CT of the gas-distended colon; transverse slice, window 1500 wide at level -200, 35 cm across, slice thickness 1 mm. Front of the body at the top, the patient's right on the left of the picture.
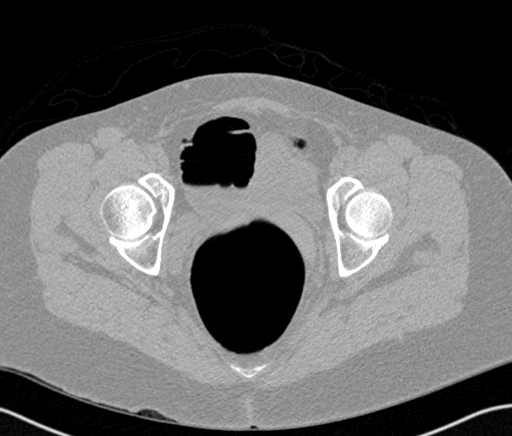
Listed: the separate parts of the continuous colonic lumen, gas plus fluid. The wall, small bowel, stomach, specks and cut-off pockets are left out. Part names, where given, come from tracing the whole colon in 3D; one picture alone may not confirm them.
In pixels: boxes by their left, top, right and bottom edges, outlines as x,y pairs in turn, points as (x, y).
Patient supine (face up): fluid settles along the posterior wall.
Level: about 11 cm below the top of the iliac crests. Colon lumen: 2 pieces.
1. Cecum, on the patient's right: (l=181, t=117, r=255, b=216); 4.6 cm wide; about 25% fluid, not tagged, about 10 HU, up to 23 mm deep, fluid at (l=186, t=183, r=246, b=216).
2. Rectum, across the midline: (l=191, t=221, r=304, b=352); 7.4 cm wide; gas-filled, no fluid.